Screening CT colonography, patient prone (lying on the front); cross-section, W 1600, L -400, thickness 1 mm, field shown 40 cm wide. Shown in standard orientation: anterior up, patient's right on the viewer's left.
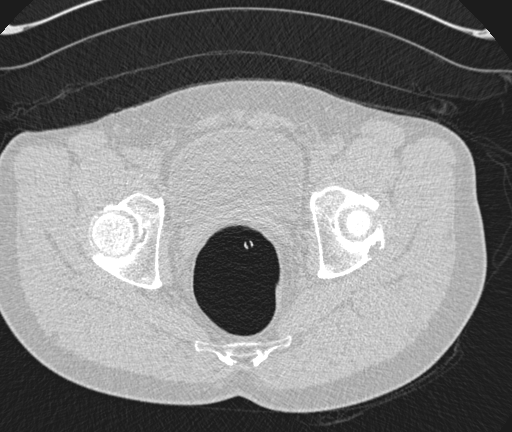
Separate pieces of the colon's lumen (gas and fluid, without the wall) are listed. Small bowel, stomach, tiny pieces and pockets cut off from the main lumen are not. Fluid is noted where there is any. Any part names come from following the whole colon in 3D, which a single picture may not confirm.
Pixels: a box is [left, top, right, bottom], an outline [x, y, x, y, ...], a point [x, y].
Height: about 14 cm below the top of the iliac crests. Colon lumen: one piece.
Rectum, near the midline, at [194, 226, 278, 334]: 6.4 cm wide.